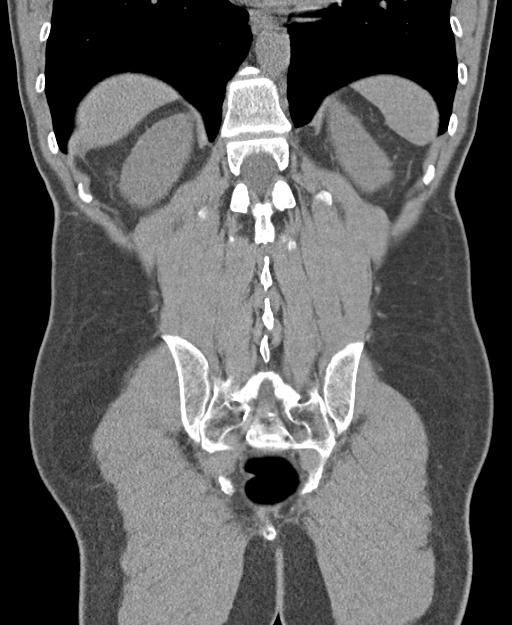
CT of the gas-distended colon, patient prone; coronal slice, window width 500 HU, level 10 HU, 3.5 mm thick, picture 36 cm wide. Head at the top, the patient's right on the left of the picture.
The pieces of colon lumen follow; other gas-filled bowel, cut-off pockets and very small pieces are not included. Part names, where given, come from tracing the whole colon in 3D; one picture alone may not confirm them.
In pixels: boxes by their left, top, right and bottom edges, outlines as x,y pairs in turn, points as (x, y).
Colon lumen: one piece.
1. Rectum, near the midline: (l=249, t=462, r=294, b=499); 2.3 cm wide; gas-filled, no fluid.